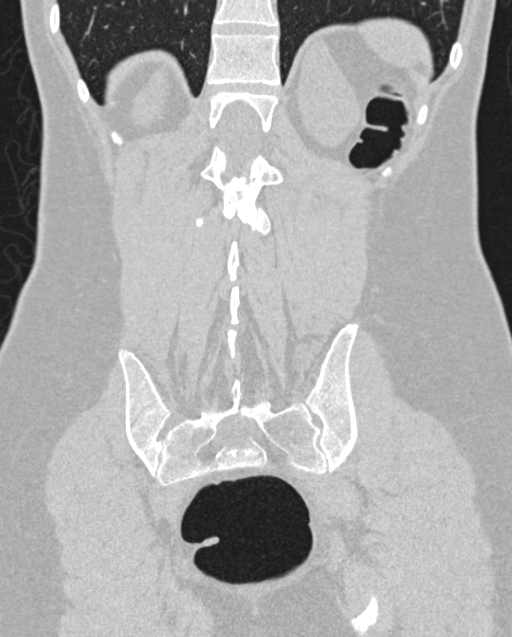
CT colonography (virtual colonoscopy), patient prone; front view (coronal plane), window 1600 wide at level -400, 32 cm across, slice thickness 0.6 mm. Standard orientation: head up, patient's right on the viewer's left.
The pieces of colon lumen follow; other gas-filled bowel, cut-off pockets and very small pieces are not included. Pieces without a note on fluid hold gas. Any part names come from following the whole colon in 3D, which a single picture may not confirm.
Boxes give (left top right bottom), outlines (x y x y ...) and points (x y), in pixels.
Colon lumen: 2 pieces.
| Part | Side | Place | Width |
| --- | --- | --- | --- |
| rectum near the sigmoid colon | across the midline | (182 477 311 583) | 5.7 cm |
| descending colon | on the patient's left | outline (375 98 395 102 397 100 402 103 406 117 400 126 403 134 398 139 398 148 394 148 389 157 377 166 356 167 350 160 350 154 358 142 363 143 364 140 360 136 365 128 382 132 389 130 386 125 370 124 367 121 368 104) | 1.9 cm |